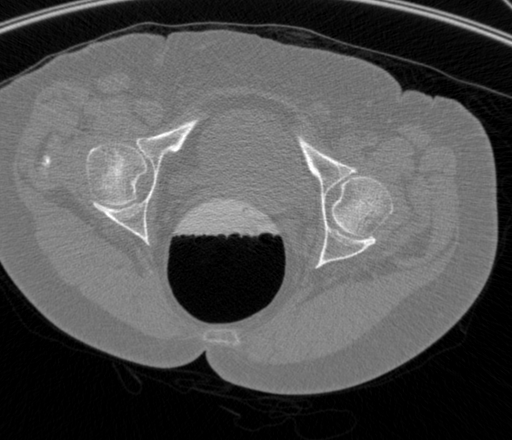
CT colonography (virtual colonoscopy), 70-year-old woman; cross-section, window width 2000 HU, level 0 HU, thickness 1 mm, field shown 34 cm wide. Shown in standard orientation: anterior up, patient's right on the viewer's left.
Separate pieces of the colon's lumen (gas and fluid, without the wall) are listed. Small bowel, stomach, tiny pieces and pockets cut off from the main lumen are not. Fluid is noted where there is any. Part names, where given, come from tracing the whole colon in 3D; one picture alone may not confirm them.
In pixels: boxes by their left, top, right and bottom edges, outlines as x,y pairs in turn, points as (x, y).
The fluid lies against the anterior wall of the bowel, so the patient is prone (lying on the front).
The slice lies about 13 cm below the iliac crests. One piece of colon lumen.
Rectum at (l=168, t=197, r=284, b=322): 7.6 cm wide, 25% of it is fluid, tagged (290 HU), up to 28 mm deep, fluid at (l=172, t=197, r=280, b=238).